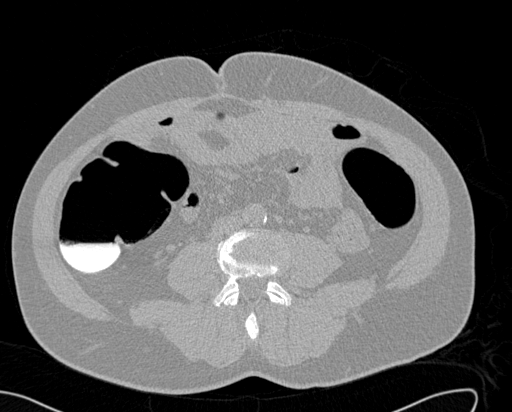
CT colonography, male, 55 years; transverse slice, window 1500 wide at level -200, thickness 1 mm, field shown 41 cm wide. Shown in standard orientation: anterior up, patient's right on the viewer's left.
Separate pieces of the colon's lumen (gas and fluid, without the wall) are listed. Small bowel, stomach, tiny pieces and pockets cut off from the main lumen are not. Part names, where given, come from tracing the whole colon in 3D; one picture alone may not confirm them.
Pixels: a box is [left, top, right, bottom], an outline [x, y, x, y, ...], a point [x, y].
The fluid lies against the posterior wall of the bowel, so the patient is supine.
Height: about 1 cm above the iliac crests. The open lumen of the colon shows in 2 places.
Colon, on the patient's right, at outline [114, 142, 127, 142, 150, 153, 174, 157, 184, 166, 188, 183, 175, 200, 160, 190, 170, 209, 157, 228, 134, 242, 126, 242, 117, 233, 113, 238, 115, 260, 99, 271, 83, 272, 72, 266, 73, 240, 60, 238, 63, 203, 70, 186, 83, 179, 81, 172, 89, 163, 101, 159, 112, 167, 119, 165, 103, 154]: 5.5 cm wide, fluid fills about 10%, tagged (680 HU), up to 26 mm deep, fluid at [72, 241, 115, 272]. Colon, on the patient's left, at [343, 148, 414, 227]: 4.1 cm wide, gas only.